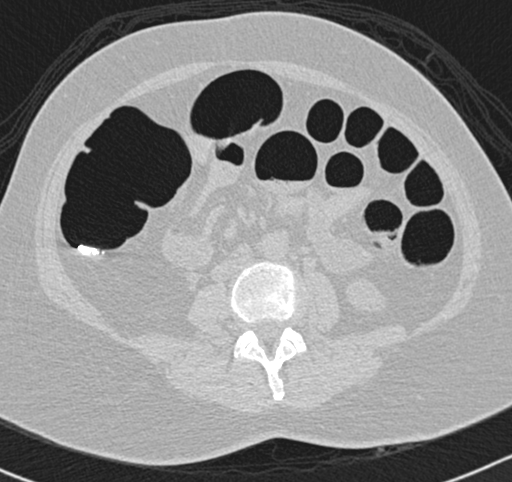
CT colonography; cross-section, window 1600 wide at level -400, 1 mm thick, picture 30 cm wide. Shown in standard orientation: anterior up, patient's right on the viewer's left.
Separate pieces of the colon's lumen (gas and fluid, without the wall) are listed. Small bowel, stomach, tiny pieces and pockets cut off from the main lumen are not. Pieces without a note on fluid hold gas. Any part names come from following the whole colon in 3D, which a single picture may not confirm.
Pixels: a box is [left, top, right, bottom], an outline [x, y, x, y, ...], a point [x, y].
Patient supine: fluid settles along the posterior wall.
Height: about 3 cm above the top of the iliac crests. Colon lumen: 4 pieces.
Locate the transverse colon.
Near the midline, [191, 70, 281, 138], 3.4 cm wide; near the midline, [255, 131, 316, 194], 3.4 cm wide, fluid fills about 20%, untagged (30 HU), up to 10 mm deep, fluid at [262, 178, 307, 194].
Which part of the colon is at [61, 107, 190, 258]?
Cecum near the ascending colon, 4.9 cm wide, under 5% fluid, tagged bright, near 560 HU, up to 9 mm deep, fluid at [78, 244, 115, 258].
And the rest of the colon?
Descending colon, on the patient's left, [402, 210, 453, 264], 2.8 cm wide.
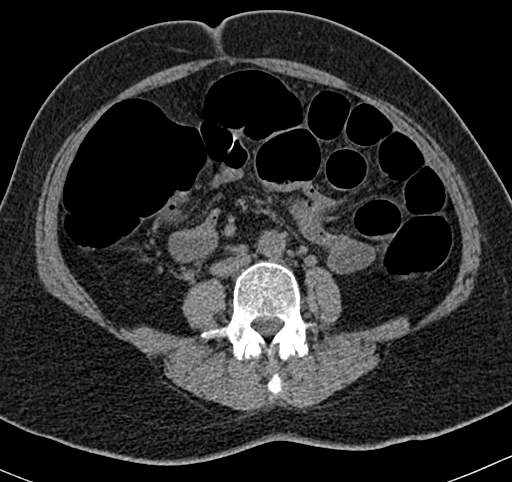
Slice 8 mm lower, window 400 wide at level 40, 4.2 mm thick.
Colon lumen: 4 pieces.
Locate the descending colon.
On the patient's left, [388, 218, 449, 279], 3.0 cm wide, almost all gas.
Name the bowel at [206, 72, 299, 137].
Transverse colon, 2.9 cm wide.
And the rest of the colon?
Cecum near the ascending colon, on the patient's right, outline [133, 100, 150, 104, 170, 123, 195, 132, 204, 156, 187, 188, 176, 185, 154, 211, 135, 212, 136, 223, 128, 231, 118, 232, 113, 240, 103, 244, 82, 243, 68, 229, 69, 219, 85, 220, 65, 204, 70, 170, 81, 146, 103, 116, 115, 105, 126, 107], 5.8 cm wide.
Transverse colon, near the midline, [257, 130, 318, 189], 3.0 cm wide, fluid fills about 10%, not tagged, about 40 HU, up to 7 mm deep, fluid at [270, 178, 304, 189].
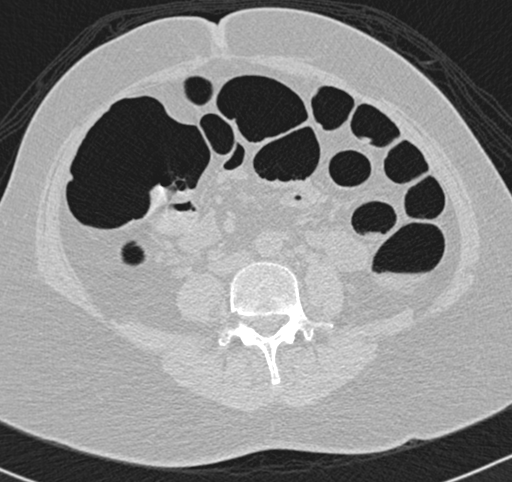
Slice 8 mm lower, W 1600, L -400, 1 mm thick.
The open lumen of the colon shows in 4 places.
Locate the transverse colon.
Near the midline, [217, 76, 306, 141], 3.4 cm wide; near the midline, [254, 127, 318, 185], 2.7 cm wide, about 5% fluid, up to 4 mm deep, fluid at [274, 179, 296, 185].
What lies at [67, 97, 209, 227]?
Cecum near the ascending colon, 5.1 cm wide.
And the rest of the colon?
Descending colon, on the patient's left, [373, 223, 443, 286], 3.0 cm wide, about 20% fluid, untagged (-10 HU), up to 10 mm deep, fluid at [374, 270, 425, 286].